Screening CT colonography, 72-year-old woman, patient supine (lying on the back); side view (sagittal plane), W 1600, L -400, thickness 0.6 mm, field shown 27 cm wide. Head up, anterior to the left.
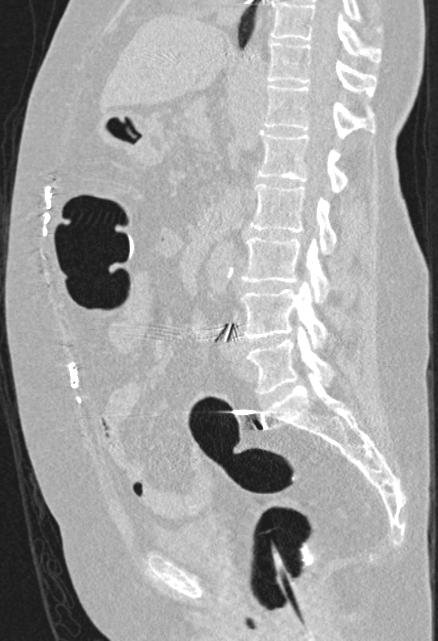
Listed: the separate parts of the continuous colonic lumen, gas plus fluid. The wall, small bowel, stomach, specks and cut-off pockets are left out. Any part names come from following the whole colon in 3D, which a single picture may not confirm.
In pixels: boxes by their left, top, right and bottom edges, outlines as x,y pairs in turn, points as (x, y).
The plane lies in the midline. The open lumen of the colon shows in 3 places.
1. Colonic loop: (l=55, t=196, r=128, b=307); 3.6 cm wide; gas-filled; some tagged residue lies along the wall.
2. Colonic loop: outline (206,398,221,400,231,408,215,412,231,413,235,418,238,440,232,453,260,449,279,455,291,471,288,485,274,492,246,489,200,447,190,418,192,409); 2.6 cm wide; gas-filled, no fluid.
3. Rectum: outline (271,508,291,509,301,514,309,530,297,548,300,565,296,576,288,570,286,560,270,540,274,581,285,600,280,607,268,608,255,593,252,580,256,528,263,514); 2.4 cm wide; gas, with bright residue at its wall.